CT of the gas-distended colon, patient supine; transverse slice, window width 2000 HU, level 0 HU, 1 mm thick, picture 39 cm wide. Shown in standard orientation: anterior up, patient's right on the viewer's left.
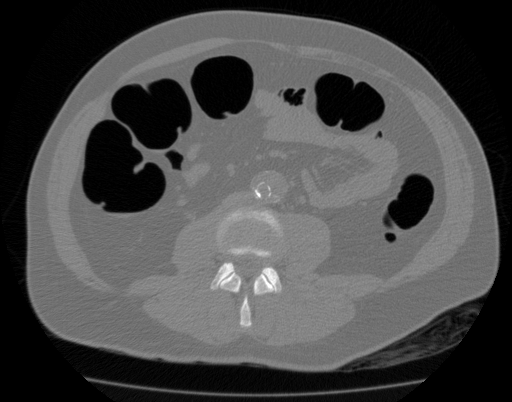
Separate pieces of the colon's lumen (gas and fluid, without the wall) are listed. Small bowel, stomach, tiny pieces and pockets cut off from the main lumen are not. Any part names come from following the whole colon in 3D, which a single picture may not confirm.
Boxes give (left top right bottom), outlines (x y x y ...) and points (x y), in pixels.
Level: about 3 cm above the iliac crests. 5 separate pieces of colon lumen.
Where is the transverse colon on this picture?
On the patient's right, (112 79 190 148), 3.8 cm wide, gas-filled, no fluid; near the midline, (191 56 252 118), 4.1 cm wide, no fluid; on the patient's left, (316 73 383 130), 2.9 cm wide, gas only.
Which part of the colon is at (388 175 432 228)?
Descending colon, 2.4 cm wide, filled with gas.
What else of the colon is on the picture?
Ascending colon, on the patient's right, outline (103 121 115 121 128 132 131 146 141 156 132 167 133 174 151 163 164 179 162 193 154 203 128 211 128 216 123 218 106 210 105 201 91 200 84 190 88 140 92 130), 3.7 cm wide, a little fluid, up to 5 mm deep, fluid at (115 212 128 218).